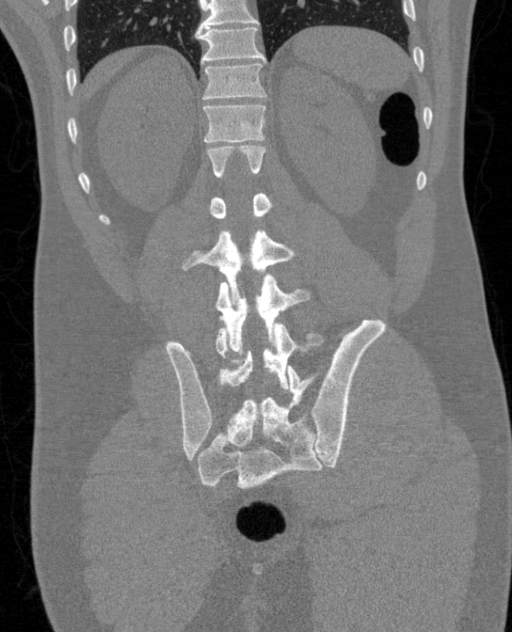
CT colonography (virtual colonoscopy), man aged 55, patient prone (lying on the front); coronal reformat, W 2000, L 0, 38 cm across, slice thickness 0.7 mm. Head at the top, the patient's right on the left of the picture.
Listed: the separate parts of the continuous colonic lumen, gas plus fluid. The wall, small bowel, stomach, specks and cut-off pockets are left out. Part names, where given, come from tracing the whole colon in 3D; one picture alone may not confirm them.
Positions are pixels; a box gives two corners and an outline is an SVG path.
The open lumen of the colon shows in 2 places.
1. Rectum, near the midline: x1=237 y1=503 x2=284 y2=540; 2.5 cm wide; gas-filled, no fluid.
2. Descending colon, on the patient's left: x1=380 y1=93 x2=418 y2=165; 2.5 cm wide; filled with gas.